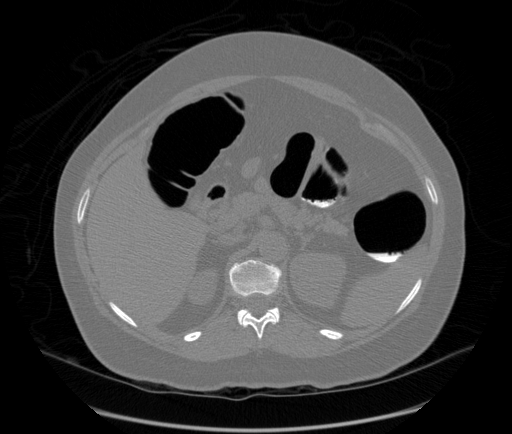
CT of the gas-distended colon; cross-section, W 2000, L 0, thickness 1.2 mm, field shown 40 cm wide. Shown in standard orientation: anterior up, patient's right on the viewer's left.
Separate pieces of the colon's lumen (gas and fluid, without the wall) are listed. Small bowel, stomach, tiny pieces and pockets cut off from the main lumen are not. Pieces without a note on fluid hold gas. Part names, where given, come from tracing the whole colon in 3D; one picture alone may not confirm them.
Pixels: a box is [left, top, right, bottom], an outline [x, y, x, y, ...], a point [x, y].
Position: supine (face up), as the fluid layers on the posterior side.
The slice lies about 15 cm above the iliac crests. Colon lumen: 6 pieces.
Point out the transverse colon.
Transverse colon running into the right colic (hepatic) flexure, on the patient's right, outline [209, 97, 222, 98, 241, 115, 242, 127, 201, 173, 179, 170, 194, 180, 193, 185, 185, 187, 167, 181, 186, 192, 182, 204, 169, 205, 149, 177, 153, 139, 170, 115], 4.8 cm wide; near the midline, [226, 94, 242, 107], 0.5 cm wide; on the patient's left, outline [299, 133, 309, 134, 313, 139, 313, 146, 296, 191, 291, 196, 283, 196, 273, 189, 271, 175, 285, 159, 290, 139], 2.3 cm wide; on the patient's left, outline [320, 166, 321, 172, 324, 172, 330, 178, 332, 182, 331, 185, 334, 185, 336, 188, 336, 194, 333, 197, 334, 202, 324, 207, 304, 200, 303, 196, 303, 192, 308, 182], 2.2 cm wide, fluid fills about 20%, tagged (630 HU), up to 8 mm deep, fluid at [304, 198, 334, 207]; on the patient's left, outline [331, 149, 333, 149, 340, 157, 345, 166, 345, 168, 340, 172, 333, 167, 326, 156], 0.9 cm wide.
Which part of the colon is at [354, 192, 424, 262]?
Descending colon near the splenic flexure, 4.4 cm wide, 10% of it is fluid, contrast-tagged, about 850 HU, up to 10 mm deep, fluid at [367, 250, 402, 262].